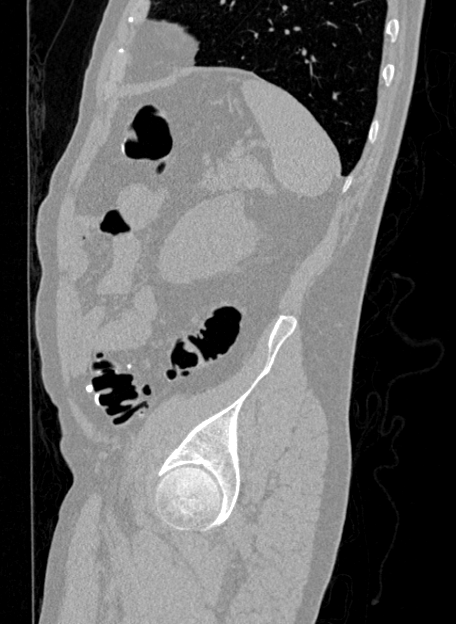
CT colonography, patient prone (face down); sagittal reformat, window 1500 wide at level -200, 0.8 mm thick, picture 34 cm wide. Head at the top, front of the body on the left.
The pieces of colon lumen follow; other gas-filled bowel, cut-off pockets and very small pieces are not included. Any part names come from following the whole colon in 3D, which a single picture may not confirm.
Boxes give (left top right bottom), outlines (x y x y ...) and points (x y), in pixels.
The plane lies 9 cm left of the midline. 4 separate pieces of colon lumen.
| Part | Place | Width | Content |
| --- | --- | --- | --- |
| sigmoid colon | outline (101 362 107 362 110 365 108 368 117 375 131 375 130 384 134 387 136 396 123 399 119 404 121 406 130 405 129 410 142 404 126 419 116 424 114 419 124 415 127 411 109 414 107 412 109 406 100 402 99 398 101 395 110 394 113 390 111 386 96 390 94 387 92 380 101 377 105 373 103 368 94 367 95 363) | 1.5 cm | gas-filled; some tagged residue lies along the wall |
| transverse colon | outline (146 106 151 106 154 110 152 113 163 119 171 139 168 153 155 159 131 157 121 148 121 145 129 141 138 141 138 135 132 125 136 115) | 2.5 cm | almost all gas |
| sigmoid-descending junction | outline (179 342 182 342 181 347 183 350 188 353 193 353 196 355 195 365 186 366 182 368 176 363 173 364 171 356 177 343) | 1.2 cm | gas-filled, no fluid |
| sigmoid-descending junction | outline (223 307 232 307 238 311 240 316 238 332 225 352 218 352 214 358 211 356 205 358 201 350 189 337 202 339 204 336 200 331 207 329 206 321 215 315 215 310) | 2.3 cm | no fluid |